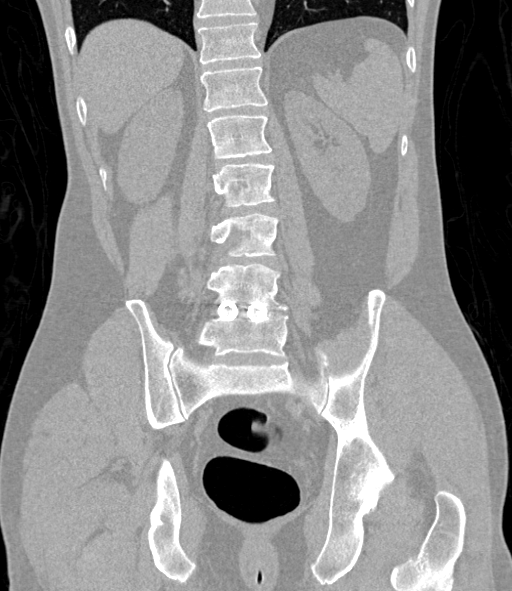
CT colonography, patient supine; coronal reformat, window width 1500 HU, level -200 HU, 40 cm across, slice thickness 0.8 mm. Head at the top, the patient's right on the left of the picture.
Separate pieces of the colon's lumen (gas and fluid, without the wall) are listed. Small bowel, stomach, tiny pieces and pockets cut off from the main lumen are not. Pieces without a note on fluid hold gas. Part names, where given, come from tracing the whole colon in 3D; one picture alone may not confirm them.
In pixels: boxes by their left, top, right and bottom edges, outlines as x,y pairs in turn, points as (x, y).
The open lumen of the colon shows in 2 places.
Rectum, across the midline, at (l=203, t=457, r=299, b=521): 4.5 cm wide. Sigmoid colon near the rectum, near the midline, at (l=218, t=409, r=265, b=451): 2.4 cm wide.